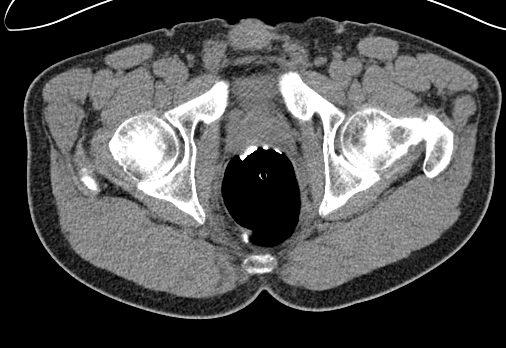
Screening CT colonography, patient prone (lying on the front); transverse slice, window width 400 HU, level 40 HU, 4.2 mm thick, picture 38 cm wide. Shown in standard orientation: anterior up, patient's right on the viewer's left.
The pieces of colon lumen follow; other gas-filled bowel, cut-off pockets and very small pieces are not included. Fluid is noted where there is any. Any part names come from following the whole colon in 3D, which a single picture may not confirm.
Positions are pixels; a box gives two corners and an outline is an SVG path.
The slice lies about 15 cm below the top of the iliac crests. One piece of colon lumen.
Rectum, near the midline, at x1=223 y1=149 x2=297 y2=242: 5.3 cm wide, under 5% fluid, tagged bright, near 760 HU, fluid at x1=240 y1=151 x2=250 y2=160.